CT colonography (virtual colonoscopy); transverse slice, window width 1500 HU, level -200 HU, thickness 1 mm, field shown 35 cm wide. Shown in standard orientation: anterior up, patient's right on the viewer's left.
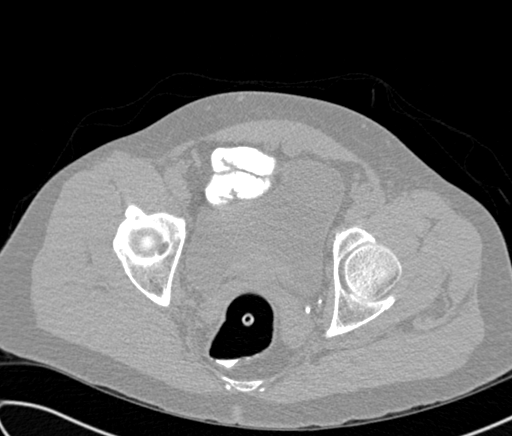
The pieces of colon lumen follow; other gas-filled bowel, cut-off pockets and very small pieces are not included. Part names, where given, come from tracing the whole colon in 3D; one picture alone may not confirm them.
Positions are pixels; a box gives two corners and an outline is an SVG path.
The fluid lies against the posterior wall of the bowel, so the patient is supine.
The slice lies about 12 cm below the iliac crests. The open lumen of the colon shows in one place.
1. Rectum, near the midline: outline M243 295L258 296L270 307V341L248 358L241 355L234 364L225 366L215 361L210 349L227 319L228 307Z; 3.2 cm wide; 5% of it is fluid, contrast-tagged, about 840 HU, up to 7 mm deep, fluid at x1=215 y1=357 x2=240 y2=366.
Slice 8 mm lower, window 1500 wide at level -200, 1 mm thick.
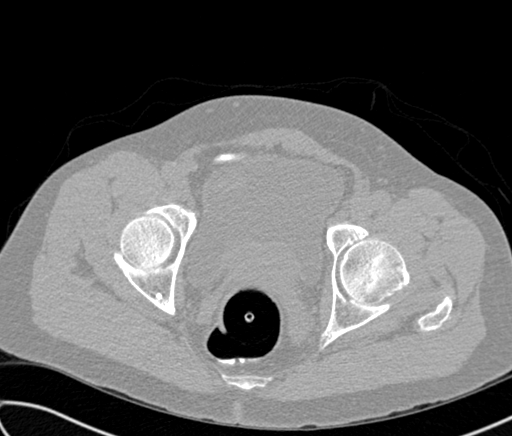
One piece of colon lumen.
1. Rectum, near the midline: x1=208 y1=291 x2=279 y2=364; 3.7 cm wide; fluid fills about 5%, contrast-tagged, about 350 HU, up to 6 mm deep, fluid at x1=218 y1=356 x2=259 y2=364.
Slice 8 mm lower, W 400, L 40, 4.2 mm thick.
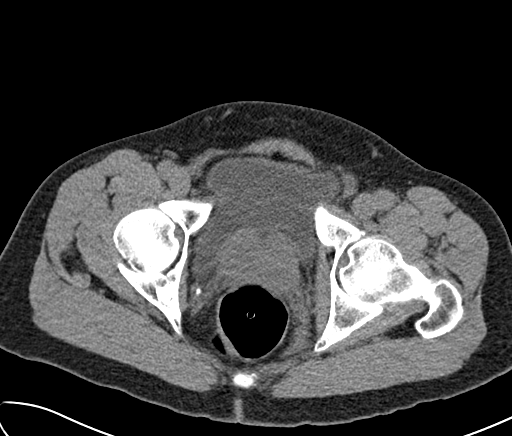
Colon lumen: one piece.
1. Rectum, near the midline: x1=221 y1=289 x2=286 y2=355; 3.9 cm wide; gas only.